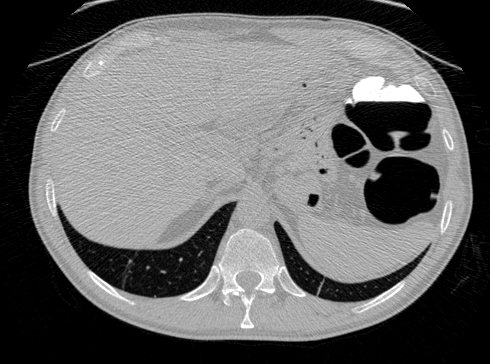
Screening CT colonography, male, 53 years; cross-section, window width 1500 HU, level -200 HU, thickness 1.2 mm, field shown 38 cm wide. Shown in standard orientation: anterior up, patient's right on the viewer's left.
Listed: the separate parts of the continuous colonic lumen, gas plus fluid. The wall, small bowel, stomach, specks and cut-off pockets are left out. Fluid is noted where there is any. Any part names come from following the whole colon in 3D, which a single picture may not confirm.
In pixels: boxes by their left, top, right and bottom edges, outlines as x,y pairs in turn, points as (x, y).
The fluid lies against the anterior wall of the bowel, so the patient is prone (lying on the front).
Height: about 16 cm above the iliac crests. Colon lumen: 4 pieces.
| Part | Side | Place | Width | Content |
| --- | --- | --- | --- | --- |
| colonic loop | on the patient's left | (l=332, t=124, r=364, b=156) | 2.0 cm | gas |
| colonic loop | on the patient's left | (l=346, t=77, r=430, b=150) | 4.0 cm | about 35% fluid, tagged (850 HU), up to 23 mm deep, fluid at (l=347, t=77, r=425, b=105) |
| colonic loop | on the patient's left | (l=346, t=151, r=368, b=166) | 1.0 cm | gas |
| colonic loop | on the patient's left | (l=364, t=157, r=438, b=223) | 4.1 cm | gas |